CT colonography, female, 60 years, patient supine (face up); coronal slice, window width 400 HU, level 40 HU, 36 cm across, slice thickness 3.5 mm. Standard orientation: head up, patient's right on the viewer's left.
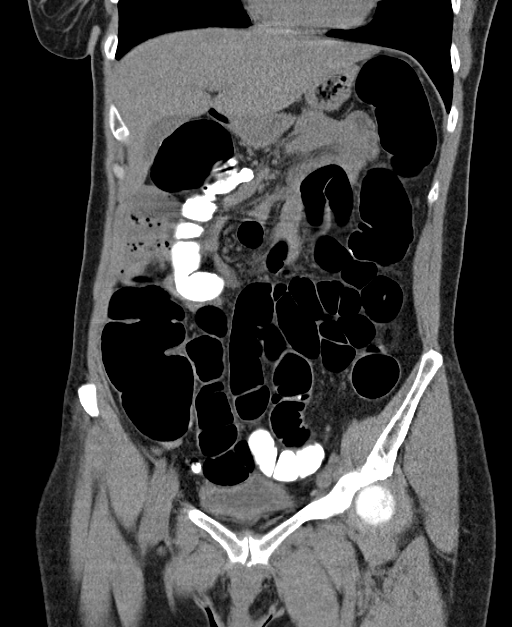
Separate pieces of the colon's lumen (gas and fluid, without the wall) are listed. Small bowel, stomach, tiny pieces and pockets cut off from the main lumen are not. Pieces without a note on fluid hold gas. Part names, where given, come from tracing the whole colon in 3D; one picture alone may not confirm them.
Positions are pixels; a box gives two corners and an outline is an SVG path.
Colon lumen: 9 pieces.
1. Cecum near the ascending colon, on the patient's right: x1=102 y1=286 x2=192 y2=439; 4.8 cm wide.
2. Hepatic flexure, on the patient's right: x1=153 y1=121 x2=232 y2=188; 3.5 cm wide.
3. Sigmoid colon, near the midline: outline M257 432H266L269 435L278 454L284 451L296 454L310 447H320L322 449L320 463L313 472L299 475L292 480L277 479L273 475L266 474L249 446L251 435Z; 2.0 cm wide; filled with fluid, contrast-tagged, about 780 HU.
4. Sigmoid colon, near the midline: x1=264 y1=330 x2=280 y2=354; 1.1 cm wide.
5. Sigmoid colon, near the midline: x1=272 y1=403 x2=303 y2=443; 1.8 cm wide.
6. Sigmoid colon, near the midline: x1=275 y1=355 x2=310 y2=394; 2.2 cm wide.
7. Transverse colon, on the patient's left: x1=350 y1=170 x2=411 y2=262; 3.2 cm wide.
8. Sigmoid-descending junction, on the patient's left: x1=353 y1=356 x2=397 y2=396; 2.8 cm wide.
9. Descending colon running into the splenic flexure, on the patient's left: outline M378 58L404 62L413 71L427 104L434 130L433 150L430 158L411 172L395 165L399 155L386 149L381 141L378 105L364 100L357 90L362 70Z; 3.8 cm wide.